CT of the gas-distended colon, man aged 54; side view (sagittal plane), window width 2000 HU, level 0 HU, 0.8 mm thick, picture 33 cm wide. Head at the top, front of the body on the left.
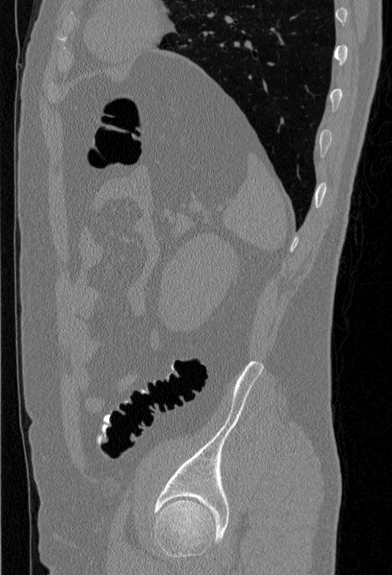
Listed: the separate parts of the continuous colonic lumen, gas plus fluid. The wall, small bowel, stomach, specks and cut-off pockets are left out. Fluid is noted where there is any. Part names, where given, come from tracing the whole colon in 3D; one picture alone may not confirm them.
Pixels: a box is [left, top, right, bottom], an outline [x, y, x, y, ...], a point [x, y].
The fluid lies against the anterior wall of the bowel, so the patient is prone.
The plane lies 8 cm left of the midline. The open lumen of the colon shows in 2 places.
1. Transverse colon near the splenic flexure: outline [117, 99, 131, 101, 137, 110, 138, 125, 134, 127, 134, 131, 139, 134, 131, 131, 130, 135, 133, 140, 140, 143, 140, 153, 133, 163, 115, 161, 97, 167, 92, 165, 88, 158, 90, 150, 100, 154, 96, 145, 97, 131, 102, 128, 105, 131, 130, 132, 102, 121, 104, 116, 110, 118, 115, 116, 104, 110, 108, 104]; 2.5 cm wide.
2. Sigmoid colon near the descending colon: outline [193, 360, 205, 369, 200, 390, 192, 389, 194, 395, 188, 400, 178, 394, 181, 405, 174, 403, 169, 409, 164, 402, 163, 411, 157, 402, 149, 404, 150, 424, 142, 419, 137, 424, 140, 434, 132, 431, 128, 436, 132, 444, 110, 456, 102, 448, 109, 441, 107, 434, 100, 435, 104, 417, 114, 411, 125, 416, 120, 406, 132, 404, 135, 391, 149, 395, 149, 383, 155, 386, 159, 380, 168, 382, 171, 374, 181, 376, 176, 361]; 2.1 cm wide; fluid fills about 5%, tagged bright, near 950 HU, up to 10 mm deep, fluid at [100, 415, 111, 435].